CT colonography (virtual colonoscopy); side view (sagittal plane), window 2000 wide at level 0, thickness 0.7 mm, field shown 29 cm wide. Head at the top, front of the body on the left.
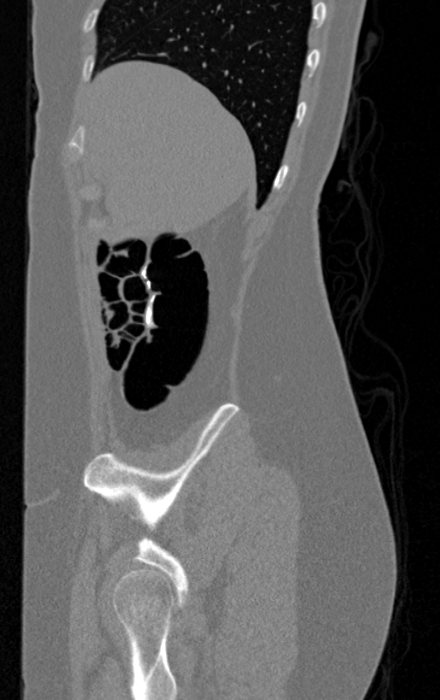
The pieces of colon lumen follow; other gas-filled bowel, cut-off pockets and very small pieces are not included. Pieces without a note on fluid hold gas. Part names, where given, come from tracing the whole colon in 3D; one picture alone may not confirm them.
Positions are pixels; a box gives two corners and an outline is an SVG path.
The fluid lies against the front wall of the bowel, so the patient is prone.
The plane lies 10 cm right of the midline. Colon lumen: one piece.
Right colic (hepatic) flexure running into the ascending colon at outline M162 235L188 243L190 248L175 258L199 254L207 281L206 322L197 356L182 380L176 385L165 383L168 391L163 400L140 409L126 398L125 372L137 343L144 337L150 343L151 330L159 327H146V312L152 296L162 292L148 287L149 277L141 272L152 262V247Z: 3.4 cm wide, under 5% fluid, contrast-tagged, about 830 HU, up to 7 mm deep, fluid at x1=141 y1=267 x2=147 y2=276 and x1=146 y1=296 x2=156 y2=327.